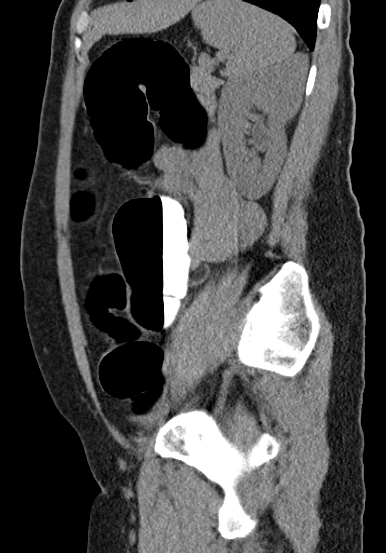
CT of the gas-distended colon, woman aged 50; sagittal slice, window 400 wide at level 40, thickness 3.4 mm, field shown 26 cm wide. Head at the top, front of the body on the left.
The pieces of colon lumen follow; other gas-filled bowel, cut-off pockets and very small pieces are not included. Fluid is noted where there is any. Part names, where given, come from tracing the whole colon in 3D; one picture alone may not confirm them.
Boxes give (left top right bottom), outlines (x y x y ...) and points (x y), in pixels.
Patient supine (lying on the back): fluid settles along the back wall.
The plane lies 6 cm left of the midline. 6 separate pieces of colon lumen.
| Part | Place | Width | Content |
| --- | --- | --- | --- |
| transverse colon | (74 198 88 215) | 0.9 cm | gas |
| stretch from the descending colon to the transverse colon | (85 38 202 165) | 3.5 cm | gas |
| sigmoid colon | (91 277 123 314) | 1.7 cm | gas |
| sigmoid colon | (100 343 161 397) | 3.0 cm | gas |
| sigmoid colon | (104 318 132 336) | 0.8 cm | gas |
| transverse colon | (114 197 189 329) | 4.7 cm | fluid fills about 40%, tagged (470 HU), up to 21 mm deep, fluid at (159 197 189 329) |